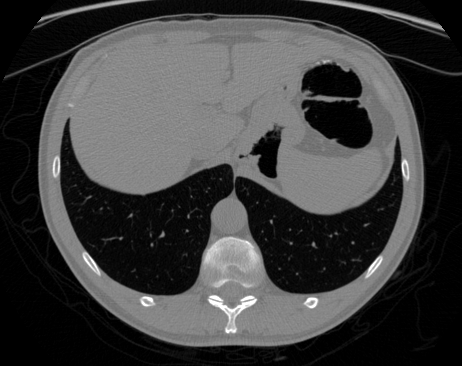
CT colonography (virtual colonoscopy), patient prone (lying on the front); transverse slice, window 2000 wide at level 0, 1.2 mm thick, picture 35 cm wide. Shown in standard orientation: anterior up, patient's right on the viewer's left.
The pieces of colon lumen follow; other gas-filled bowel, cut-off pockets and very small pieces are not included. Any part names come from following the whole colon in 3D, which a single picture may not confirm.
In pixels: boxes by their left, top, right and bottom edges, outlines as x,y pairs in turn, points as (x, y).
Height: about 17 cm above the iliac crests. Colon lumen: 2 pieces.
1. Loop of colon, on the patient's left: (l=302, t=65, r=361, b=96); 2.3 cm wide; gas-filled, no fluid.
2. Loop of colon, on the patient's left: (l=302, t=100, r=371, b=147); 2.9 cm wide; no fluid.
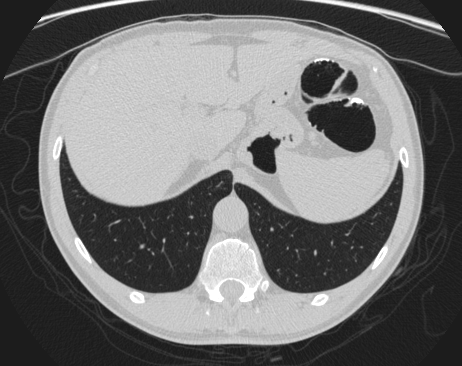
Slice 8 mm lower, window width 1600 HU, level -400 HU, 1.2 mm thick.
Colon lumen: 3 pieces.
1. Loop of colon, on the patient's left: (l=301, t=61, r=343, b=96); 2.4 cm wide; gas, with bright residue at its wall.
2. Loop of colon, on the patient's left: (l=308, t=98, r=374, b=151); 3.2 cm wide; under 5% fluid, tagged bright, near 940 HU, up to 6 mm deep, fluid at (l=352, t=98, r=363, b=105).
3. Loop of colon, on the patient's left: (l=341, t=72, r=356, b=92); 1.0 cm wide; gas-filled, no fluid.
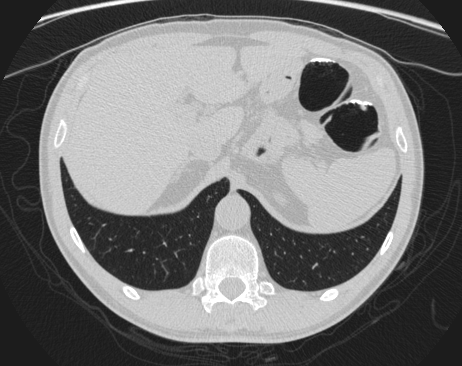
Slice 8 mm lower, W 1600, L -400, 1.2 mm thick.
Colon lumen: 2 pieces.
1. Loop of colon, on the patient's left: (l=299, t=62, r=347, b=110); 3.0 cm wide; gas, with bright residue at its wall.
2. Loop of colon, on the patient's left: outline (354,99,370,103,376,113,377,123,376,130,365,136,358,149,353,151,338,145,326,131,325,127,331,121,333,114,330,113,322,122,321,117,342,105,348,105,350,100); 3.0 cm wide; fluid fills about 5%, tagged bright, near 680 HU, up to 5 mm deep, fluid at (l=351, t=99, r=370, b=105).